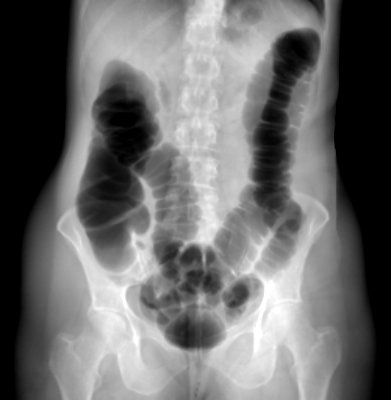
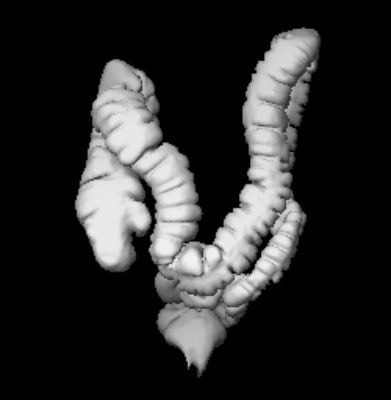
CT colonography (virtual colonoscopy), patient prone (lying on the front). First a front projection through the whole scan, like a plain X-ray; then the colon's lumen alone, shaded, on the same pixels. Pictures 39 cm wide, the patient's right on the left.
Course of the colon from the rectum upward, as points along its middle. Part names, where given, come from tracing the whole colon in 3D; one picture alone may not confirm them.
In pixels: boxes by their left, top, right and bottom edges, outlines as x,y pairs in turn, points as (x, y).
Rectum: (201, 367), (211, 336), (193, 330), (178, 324).
Rectosigmoid region: (178, 324), (183, 293), (168, 277).
Sigmoid colon: (168, 277), (185, 253), (212, 273), (201, 302), (193, 278), (214, 288), (229, 315), (238, 306), (238, 292), (252, 285), (277, 257), (281, 247).
Sigmoid-descending junction: (281, 247), (293, 223), (278, 206), (269, 191).
Descending colon: (269, 191), (274, 153), (282, 114), (290, 76), (291, 58).
Left colic (splenic) flexure: (291, 58), (303, 43), (298, 52), (290, 59).
Transverse colon: (290, 59), (268, 89), (262, 127), (267, 164), (264, 202), (242, 234), (223, 264), (190, 271), (167, 242), (177, 206), (163, 169), (136, 142), (123, 111).
Right colic (hepatic) flexure: (123, 111), (123, 84), (135, 105).
Ascending colon: (135, 105), (129, 143), (113, 166).
Cecum-ascending junction: (113, 166), (113, 192).
Cecum: (113, 192), (109, 223).
Centerline length 164 cm. Gas 1,830 mL, fluid under 10 mL. The lumen is widest in the cecum-ascending junction (4.5 cm). The splenic flexure is 15 cm and the hepatic flexure 11 cm above the iliac crests. The transverse colon dips 8 cm below the iliac crests.